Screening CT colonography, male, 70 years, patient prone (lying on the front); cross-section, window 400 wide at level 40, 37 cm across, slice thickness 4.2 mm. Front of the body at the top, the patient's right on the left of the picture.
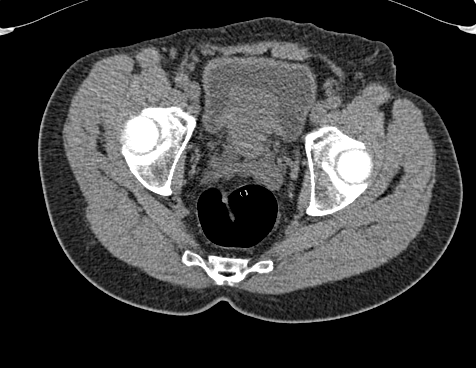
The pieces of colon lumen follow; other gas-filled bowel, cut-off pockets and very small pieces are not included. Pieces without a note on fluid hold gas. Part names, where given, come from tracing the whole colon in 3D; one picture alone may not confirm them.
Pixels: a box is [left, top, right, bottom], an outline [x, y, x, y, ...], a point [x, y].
The slice lies about 11 cm below the iliac crests. One piece of colon lumen.
1. Colon, near the midline: [198, 186, 276, 245]; 3.1 cm wide.